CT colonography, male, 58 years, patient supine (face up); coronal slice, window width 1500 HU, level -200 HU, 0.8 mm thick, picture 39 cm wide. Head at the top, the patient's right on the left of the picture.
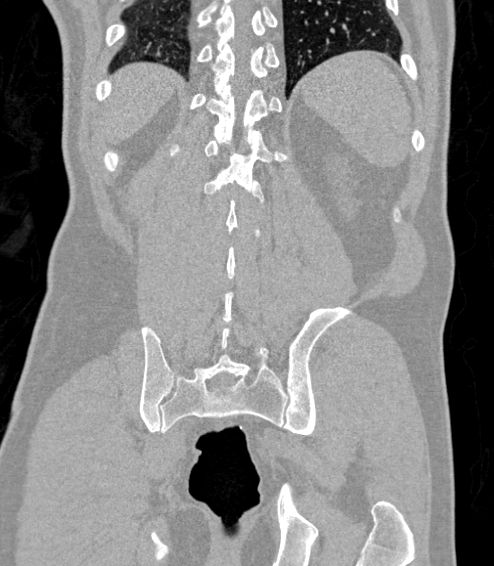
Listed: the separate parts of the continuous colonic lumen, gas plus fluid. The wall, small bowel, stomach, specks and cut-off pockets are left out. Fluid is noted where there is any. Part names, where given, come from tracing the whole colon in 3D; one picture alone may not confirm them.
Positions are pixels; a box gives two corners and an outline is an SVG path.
One piece of colon lumen.
1. Rectum: x1=189 y1=427 x2=259 y2=528; 4.8 cm wide.